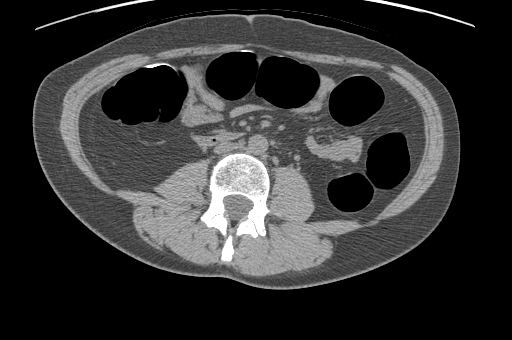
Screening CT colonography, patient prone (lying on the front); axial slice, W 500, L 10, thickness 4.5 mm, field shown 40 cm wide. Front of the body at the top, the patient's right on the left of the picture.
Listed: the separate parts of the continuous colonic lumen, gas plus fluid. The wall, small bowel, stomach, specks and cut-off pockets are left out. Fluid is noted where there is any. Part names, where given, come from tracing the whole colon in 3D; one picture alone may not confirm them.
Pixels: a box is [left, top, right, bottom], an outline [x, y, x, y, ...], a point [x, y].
Level: about 3 cm above the top of the iliac crests. The open lumen of the colon shows in 6 places.
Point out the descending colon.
On the patient's left, [329, 175, 371, 210], 2.7 cm wide.
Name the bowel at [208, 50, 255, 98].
Transverse colon, 3.3 cm wide.
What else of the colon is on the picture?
Ascending colon near the cecum, on the patient's right, [103, 66, 184, 123], 3.4 cm wide, gas-filled; some tagged residue lies along the wall.
Transverse colon, on the patient's left, [257, 58, 317, 107], 3.6 cm wide.
Transverse colon, on the patient's left, [330, 77, 382, 124], 3.2 cm wide.
Transverse colon, on the patient's left, [367, 134, 408, 187], 3.1 cm wide.